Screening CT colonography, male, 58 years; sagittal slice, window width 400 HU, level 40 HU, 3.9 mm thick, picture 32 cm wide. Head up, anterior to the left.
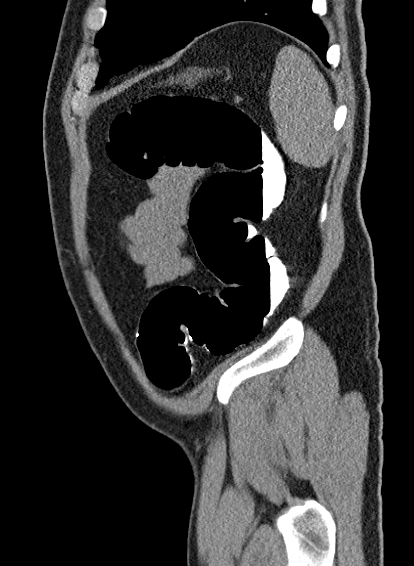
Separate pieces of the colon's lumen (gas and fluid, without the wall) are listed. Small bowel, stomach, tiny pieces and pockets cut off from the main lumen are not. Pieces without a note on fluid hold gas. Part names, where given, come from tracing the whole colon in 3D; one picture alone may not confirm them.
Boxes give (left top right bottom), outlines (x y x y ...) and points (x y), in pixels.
Patient supine (face up): fluid settles along the back wall.
The plane lies 12 cm left of the midline. Colon lumen: one piece.
1. Stretch from the sigmoid-descending junction to the splenic flexure: outline (159 96 232 107 263 131 285 178 280 202 264 219 230 219 255 229 243 238 245 245 257 236 269 242 271 256 285 269 282 298 249 340 224 353 194 340 180 321 183 341 175 345 184 349 188 374 168 386 147 372 138 345 143 314 156 297 175 288 229 307 222 293 245 285 225 281 203 261 189 223 192 201 213 176 248 174 262 162 243 168 226 159 206 166 182 159 170 164 163 154 158 165 144 149 141 159 154 172 145 177 129 172 109 154 111 128 120 116 131 118 134 106); 5.0 cm wide; fluid fills about 10%, contrast-tagged, about 650 HU, up to 21 mm deep, fluid at (259 130 285 219), (246 224 255 237) and (261 238 287 323).